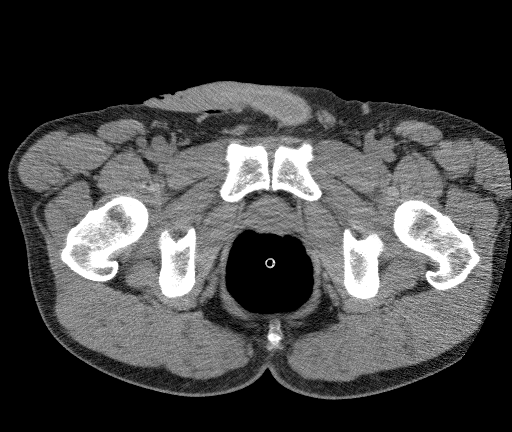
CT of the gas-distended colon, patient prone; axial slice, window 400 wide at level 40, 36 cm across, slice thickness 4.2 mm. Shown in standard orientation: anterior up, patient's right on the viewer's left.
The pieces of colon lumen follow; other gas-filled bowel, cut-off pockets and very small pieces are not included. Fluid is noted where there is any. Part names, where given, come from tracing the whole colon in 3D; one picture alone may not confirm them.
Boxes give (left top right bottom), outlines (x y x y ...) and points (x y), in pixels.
The slice lies about 18 cm below the top of the iliac crests. The open lumen of the colon shows in one place.
Rectum, near the midline, at (228 232 310 309): 5.1 cm wide.
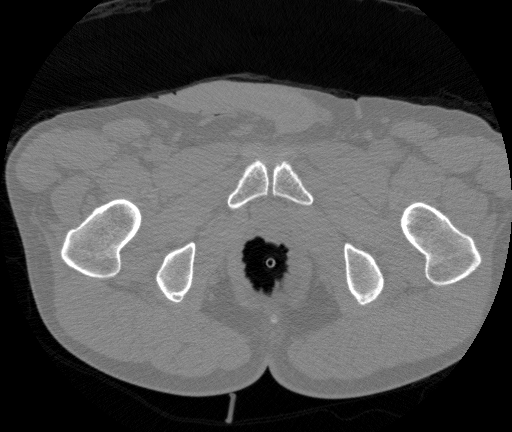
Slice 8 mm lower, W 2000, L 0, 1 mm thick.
Colon lumen: one piece.
Rectum, near the midline, at outline (256 238 260 238 266 245 270 244 276 248 282 245 286 250 282 256 285 258 283 260 283 268 285 269 280 272 280 277 273 279 271 289 267 291 261 286 258 289 255 288 254 283 247 276 247 263 243 260 245 245): 2.5 cm wide.